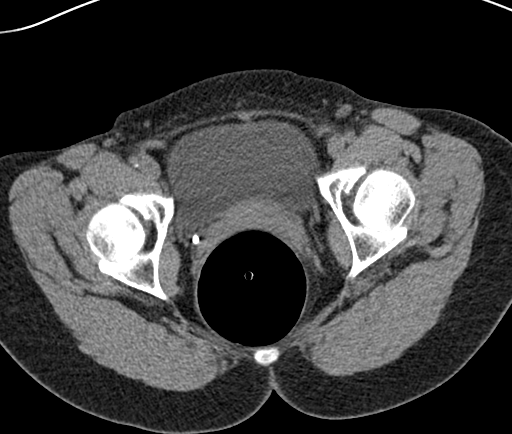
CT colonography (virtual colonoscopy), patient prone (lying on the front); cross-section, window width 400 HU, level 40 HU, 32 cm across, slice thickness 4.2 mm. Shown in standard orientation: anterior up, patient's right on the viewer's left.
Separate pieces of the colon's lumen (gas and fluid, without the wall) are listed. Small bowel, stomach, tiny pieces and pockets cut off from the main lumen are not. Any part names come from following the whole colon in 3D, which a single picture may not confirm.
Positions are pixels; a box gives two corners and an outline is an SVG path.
Level: about 12 cm below the top of the iliac crests. The open lumen of the colon shows in one place.
1. Rectum, near the midline: x1=199 y1=234 x2=304 y2=343; 6.5 cm wide; gas-filled, no fluid.